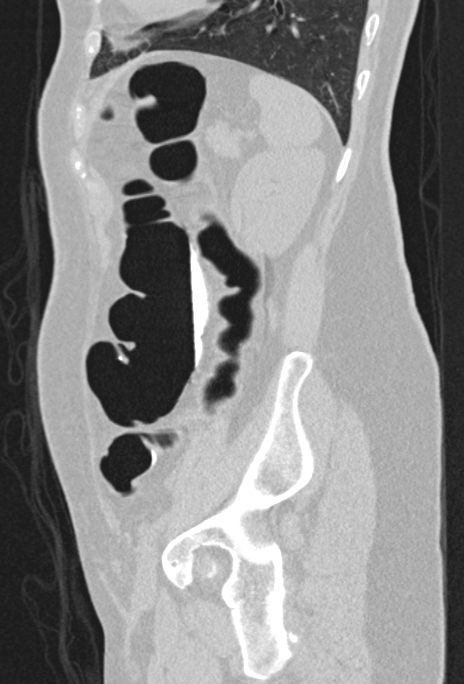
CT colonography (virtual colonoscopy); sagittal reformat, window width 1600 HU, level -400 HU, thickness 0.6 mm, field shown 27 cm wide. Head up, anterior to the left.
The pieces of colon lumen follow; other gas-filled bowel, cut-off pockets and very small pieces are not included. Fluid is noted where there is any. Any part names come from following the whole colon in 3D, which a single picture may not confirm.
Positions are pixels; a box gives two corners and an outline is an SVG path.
Patient supine (face up): fluid settles along the back wall.
The plane lies 7 cm left of the midline. Colon lumen: 7 pieces.
Transverse colon at outline M146 197L163 199L161 209L168 213L153 220V224L171 223L187 236L206 287L208 312L199 336L197 369L189 374L171 409L151 422L134 418L132 425H121L111 420L91 388L87 358L93 345L101 341L111 344L116 358L128 365L130 359L119 344L127 351L136 347L134 340L118 338L109 315L117 300L129 294L140 299L147 295L130 287L120 273L131 226L125 219L124 205Z: 4.1 cm wide, 10% of it is fluid, tagged (780 HU), up to 12 mm deep, fluid at x1=189 y1=246 x2=208 y2=370. Sigmoid colon near the descending colon at x1=101 y1=434 x2=150 y2=492: 2.3 cm wide. Transverse colon at x1=124 y1=180 x2=151 y2=194: 0.8 cm wide. Descending colon running into the splenic flexure at x1=130 y1=61 x2=205 y2=142: 2.9 cm wide. Descending colon near the splenic flexure at x1=150 y1=141 x2=195 y2=179: 2.1 cm wide. Descending colon at outline M213 224L223 229L235 249L256 270L257 284L247 302L250 314L247 333L233 351L225 349L222 342L224 333L232 325L222 314L220 303L225 298L237 295L241 288L236 284L229 286L228 276L202 253L199 235Z: 1.7 cm wide. Sigmoid-descending junction at outline M226 363H229L230 365L231 363L235 366V368L230 374V380L232 382L231 391L228 395H222L215 399H208L207 389L211 385L213 380H215L218 376L219 370Z: 1.1 cm wide.